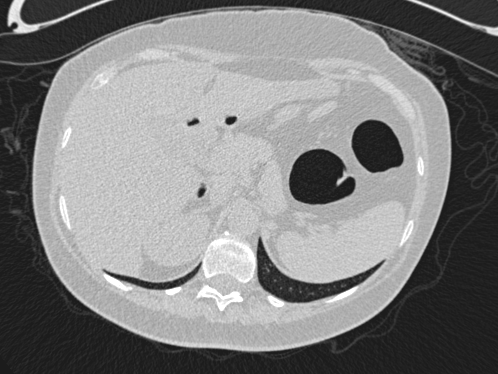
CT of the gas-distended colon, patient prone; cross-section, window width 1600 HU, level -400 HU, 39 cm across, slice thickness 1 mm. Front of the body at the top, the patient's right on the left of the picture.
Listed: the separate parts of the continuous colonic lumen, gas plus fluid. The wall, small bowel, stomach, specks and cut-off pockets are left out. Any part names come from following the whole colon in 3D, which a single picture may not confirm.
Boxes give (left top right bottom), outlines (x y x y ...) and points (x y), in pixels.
Level: about 16 cm above the iliac crests. The open lumen of the colon shows in 2 places.
1. Descending colon near the splenic flexure, on the patient's left: (290 149 354 203); 3.6 cm wide; gas only.
2. Transverse colon near the splenic flexure, on the patient's left: (352 120 402 171); 3.4 cm wide; gas-filled, no fluid.